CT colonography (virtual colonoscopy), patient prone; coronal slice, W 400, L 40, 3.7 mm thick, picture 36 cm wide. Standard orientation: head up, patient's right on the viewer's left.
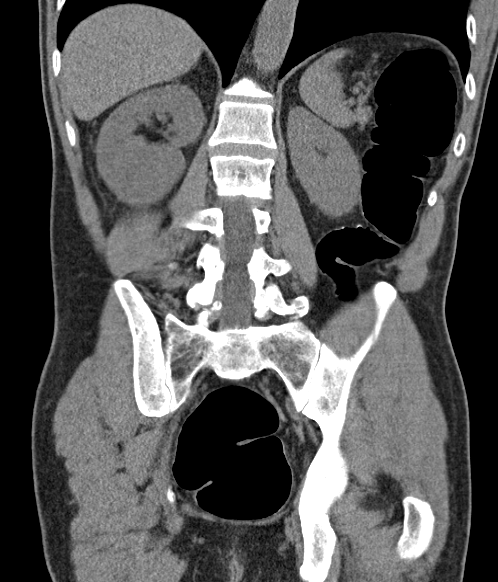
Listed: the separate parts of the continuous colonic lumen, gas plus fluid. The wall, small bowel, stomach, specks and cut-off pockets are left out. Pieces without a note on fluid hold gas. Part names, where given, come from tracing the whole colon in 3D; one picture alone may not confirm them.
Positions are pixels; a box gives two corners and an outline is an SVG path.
The open lumen of the colon shows in 3 places.
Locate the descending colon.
On the patient's left, outline M359 228L372 233L388 244L392 250L385 254L375 253L358 263L348 262L336 254L333 261L347 266L350 271L347 282L344 284L322 268L318 261V248L322 241L333 232Z, 2.5 cm wide; on the patient's left, outline M414 53L441 57L443 64L418 58L410 61L421 69L447 72L455 99L447 144L433 155L420 149L413 151L426 160L427 167L420 174L408 173L410 179L420 182L421 193L407 236L396 240L366 216L363 184L369 171L365 160L372 150L382 146L373 138L375 129L389 131L377 122L378 111L394 108L392 101L377 100V85L398 58Z, 4.5 cm wide.
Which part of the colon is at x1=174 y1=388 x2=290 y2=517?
Rectum, 5.2 cm wide.